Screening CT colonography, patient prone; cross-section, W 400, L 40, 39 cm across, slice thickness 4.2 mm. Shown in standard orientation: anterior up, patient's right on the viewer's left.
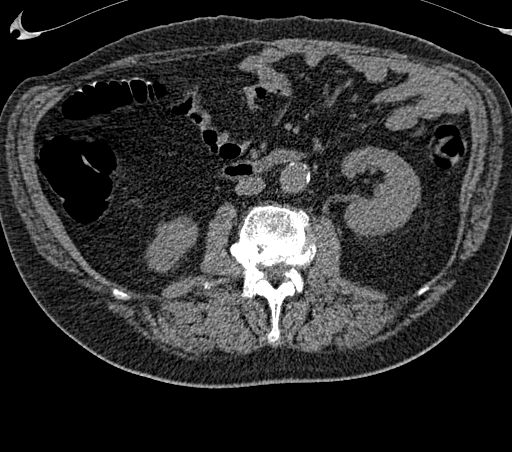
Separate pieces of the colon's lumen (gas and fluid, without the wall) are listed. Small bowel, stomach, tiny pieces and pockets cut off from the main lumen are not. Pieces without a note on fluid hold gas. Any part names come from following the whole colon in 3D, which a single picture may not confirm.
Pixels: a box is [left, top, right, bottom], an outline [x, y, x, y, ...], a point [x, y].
Level: about 5 cm above the top of the iliac crests. Colon lumen: 4 pieces.
1. Loop of colon, on the patient's right: [41, 143, 113, 220]; 2.8 cm wide.
2. Loop of colon, on the patient's right: outline [112, 82, 116, 83, 123, 92, 125, 91, 124, 84, 126, 84, 129, 97, 122, 102, 115, 102, 111, 105, 94, 108, 78, 116, 72, 116, 65, 112, 65, 103, 77, 93, 80, 93, 86, 102, 89, 100, 89, 96, 84, 90, 85, 87, 90, 87, 95, 92, 97, 90, 97, 84, 105, 84, 109, 88]; 1.5 cm wide.
3. Loop of colon, on the patient's right: [131, 81, 145, 99]; 0.9 cm wide.
4. Loop of colon, on the patient's left: [443, 139, 458, 154]; 0.7 cm wide.